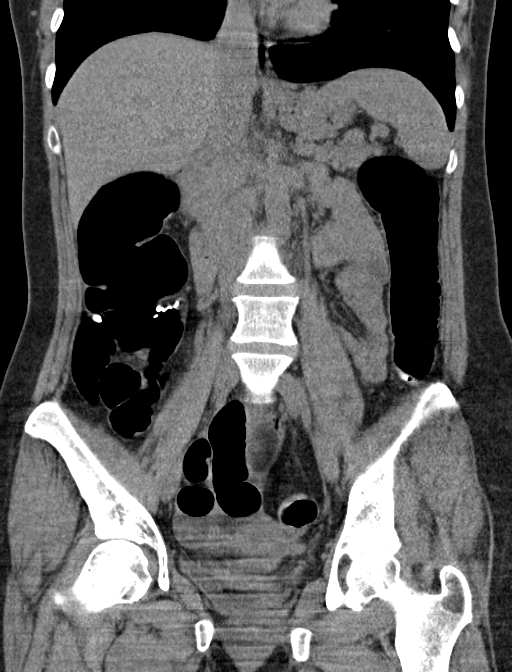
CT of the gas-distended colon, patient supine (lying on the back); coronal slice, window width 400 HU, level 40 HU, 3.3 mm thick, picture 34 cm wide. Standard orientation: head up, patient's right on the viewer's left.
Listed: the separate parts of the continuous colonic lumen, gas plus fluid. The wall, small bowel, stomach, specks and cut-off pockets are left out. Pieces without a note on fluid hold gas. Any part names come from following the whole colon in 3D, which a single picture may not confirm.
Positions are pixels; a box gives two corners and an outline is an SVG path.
Colon lumen: 3 pieces.
1. Stretch from the hepatic flexure to the cecum, on the patient's right: x1=79 y1=175 x2=185 y2=345; 4.1 cm wide; under 5% fluid, contrast-tagged, about 280 HU, fluid at x1=150 y1=306 x2=177 y2=319 and x1=94 y1=312 x2=117 y2=320.
2. Sigmoid colon, near the midline: x1=286 y1=502 x2=304 y2=525; 1.2 cm wide.
3. Descending colon running into the left colic (splenic) flexure, on the patient's left: outline M376 160L412 164L436 187L434 281L439 292L435 297L437 316L432 318L436 336L423 342L431 345V356L422 374H413L396 360L400 337L393 328V264L384 212L371 204L360 180L365 164Z; 3.7 cm wide; gas, with bright residue at its wall.